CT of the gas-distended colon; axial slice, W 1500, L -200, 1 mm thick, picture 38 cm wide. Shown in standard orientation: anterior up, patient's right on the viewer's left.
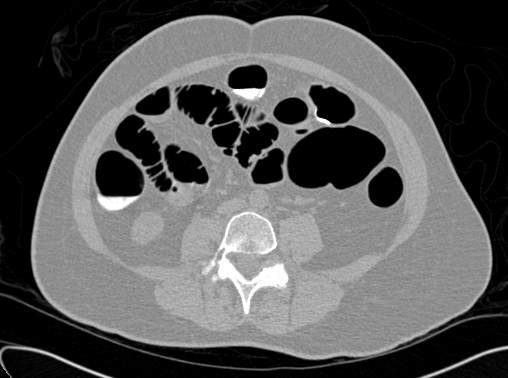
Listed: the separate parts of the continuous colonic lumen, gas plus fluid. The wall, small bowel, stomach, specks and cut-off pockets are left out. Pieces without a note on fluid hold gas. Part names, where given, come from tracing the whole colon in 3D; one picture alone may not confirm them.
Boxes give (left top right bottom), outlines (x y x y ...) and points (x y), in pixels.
The fluid lies against the posterior wall of the bowel, so the patient is supine.
Level: about 1 cm above the top of the iliac crests. Colon lumen: 5 pieces.
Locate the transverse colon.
Near the midline, (229 65 266 98), 2.2 cm wide, about 25% fluid, tagged (1600 HU), up to 9 mm deep, fluid at (232 87 264 98); on the patient's left, (310 86 353 122), 2.2 cm wide, gas-filled; some tagged residue lies along the wall.
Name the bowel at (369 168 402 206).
Descending colon, 2.4 cm wide.
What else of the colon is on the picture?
Ascending colon, on the patient's right, (96 151 142 210), 3.2 cm wide, about 20% fluid, contrast-tagged, about 580 HU, up to 13 mm deep, fluid at (100 194 138 210).
Sigmoid colon, on the patient's left, (288 126 384 188), 4.3 cm wide.